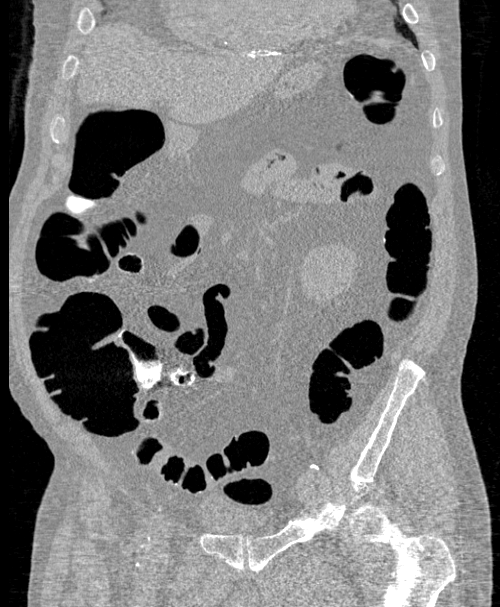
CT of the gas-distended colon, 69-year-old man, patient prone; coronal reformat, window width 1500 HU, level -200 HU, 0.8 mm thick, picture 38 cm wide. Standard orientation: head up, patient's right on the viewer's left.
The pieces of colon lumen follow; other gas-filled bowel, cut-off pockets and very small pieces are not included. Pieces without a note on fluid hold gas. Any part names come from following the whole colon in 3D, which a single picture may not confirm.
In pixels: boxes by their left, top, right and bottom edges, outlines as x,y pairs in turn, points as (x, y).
Colon lumen: 14 pieces.
Stretch from the ascending colon to the cecum, on the patient's right, at outline (82,292,107,296,120,313,120,326,89,347,95,350,113,343,128,355,131,367,124,374,131,373,128,381,133,380,137,388,131,395,135,398,131,407,138,422,134,429,117,435,92,432,83,422,89,419,87,416,77,419,63,412,52,397,62,389,48,391,45,384,56,374,40,377,32,360,31,336,49,330,48,325,38,324,40,317,60,311,70,296): 5.0 cm wide, gas, with bright residue at its wall. Transverse colon, on the patient's right, at outline (56,213,65,214,81,224,78,233,62,236,73,240,80,249,90,251,89,238,95,237,98,240,108,262,107,268,101,272,97,269,89,275,72,275,61,281,53,280,40,271,36,260,37,243,45,222): 3.2 cm wide. Transverse colon, on the patient's right, at (l=69, t=110, r=164, b=198): 4.6 cm wide, gas, with bright residue at its wall. Transverse colon, on the patient's right, at outline (123,219,129,219,134,224,135,232,133,235,131,235,128,228,123,222,122,224,124,226,127,238,122,233,121,236,125,244,119,244,117,246,117,252,114,256,111,256,108,247,101,236,101,230,108,224,117,222,122,223): 1.5 cm wide. Sigmoid colon, on the patient's right, at outline (148,439,155,439,161,447,151,456,148,462,144,463,141,462,137,455,143,449,143,442): 1.2 cm wide. Sigmoid colon, on the patient's right, at (l=162, t=456, r=183, b=482): 1.3 cm wide. Sigmoid colon, on the patient's right, at (l=182, t=465, r=205, b=492): 1.5 cm wide. Sigmoid colon, near the midline, at (l=207, t=454, r=226, b=479): 1.2 cm wide. Sigmoid colon, near the midline, at (l=224, t=431, r=268, b=471): 2.3 cm wide. Sigmoid colon, near the midline, at (l=224, t=479, r=271, b=504): 1.8 cm wide. Sigmoid colon near the descending colon, on the patient's left, at outline (365,320,379,326,381,355,374,355,373,361,355,368,334,353,348,370,347,373,342,369,332,373,347,380,349,388,343,390,345,396,350,397,350,404,334,420,324,422,310,407,313,365,323,350,333,350,330,344,344,330): 2.9 cm wide. Splenic flexure, on the patient's left, at outline (358,55,390,60,393,63,390,71,394,74,401,71,404,75,400,99,393,102,396,104,392,106,394,110,390,120,383,123,374,122,364,111,365,106,391,103,384,97,384,91,371,90,368,97,359,100,345,86,345,66,350,59): 2.9 cm wide. Descending colon, on the patient's left, at (l=385, t=184, r=430, b=295): 3.2 cm wide. Descending colon, on the patient's left, at (l=389, t=298, r=412, b=320): 1.4 cm wide.